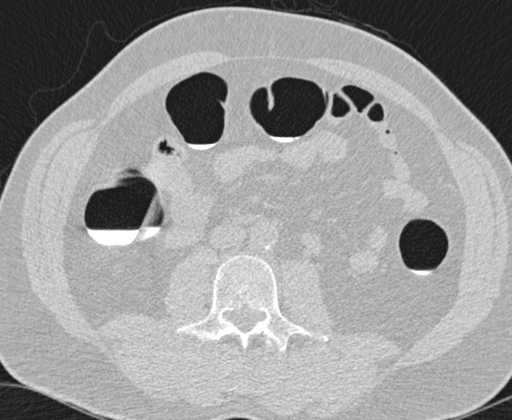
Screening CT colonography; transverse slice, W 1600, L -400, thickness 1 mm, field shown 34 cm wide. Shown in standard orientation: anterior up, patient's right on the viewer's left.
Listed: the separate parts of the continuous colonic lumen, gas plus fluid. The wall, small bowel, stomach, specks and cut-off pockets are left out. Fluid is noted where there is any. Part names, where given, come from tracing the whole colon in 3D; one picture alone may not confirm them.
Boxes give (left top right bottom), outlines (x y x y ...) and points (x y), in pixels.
Patient supine (lying on the back): fluid settles along the back wall.
Height: about 4 cm above the iliac crests. 4 separate pieces of colon lumen.
1. Ascending colon, on the patient's right: (85 177 154 244); 3.7 cm wide; 20% of it is fluid, tagged (1040 HU), up to 11 mm deep, fluid at (89 228 138 244).
2. Transverse colon, on the patient's right: (166 73 226 149); 3.4 cm wide; about 5% fluid, tagged (900 HU), up to 5 mm deep, fluid at (189 143 213 149).
3. Transverse colon, on the patient's left: (251 78 325 136); 3.2 cm wide; gas-filled; some tagged residue lies along the wall.
4. Descending colon, on the patient's left: (400 220 447 268); 3.1 cm wide; gas, with bright residue at its wall.